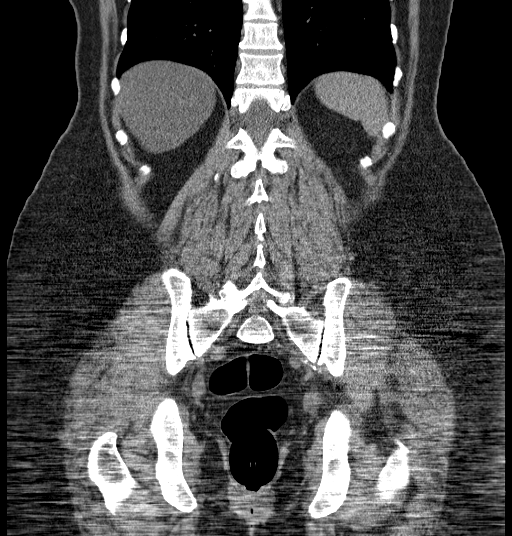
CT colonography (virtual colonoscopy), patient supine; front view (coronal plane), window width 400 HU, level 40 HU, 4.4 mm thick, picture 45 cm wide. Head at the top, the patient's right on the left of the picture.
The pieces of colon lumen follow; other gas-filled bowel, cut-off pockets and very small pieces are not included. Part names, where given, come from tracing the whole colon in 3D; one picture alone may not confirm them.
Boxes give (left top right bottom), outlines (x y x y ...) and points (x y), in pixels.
The open lumen of the colon shows in 3 places.
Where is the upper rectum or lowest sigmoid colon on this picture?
Near the midline, (251 356 281 389), 2.5 cm wide, no fluid.
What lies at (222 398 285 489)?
Rectum, 3.7 cm wide, gas-filled; some tagged residue lies along the wall.
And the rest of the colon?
Sigmoid colon, near the midline, (211 359 245 393), 2.2 cm wide, filled with gas.